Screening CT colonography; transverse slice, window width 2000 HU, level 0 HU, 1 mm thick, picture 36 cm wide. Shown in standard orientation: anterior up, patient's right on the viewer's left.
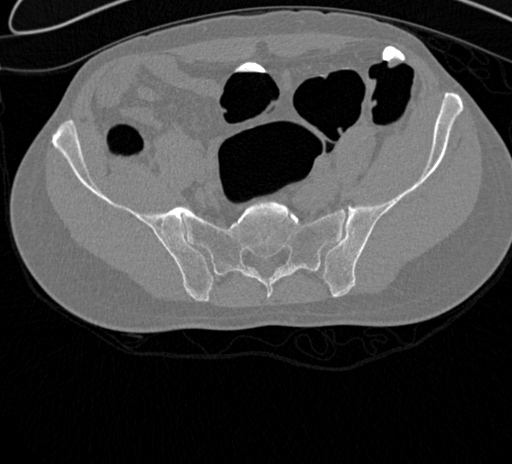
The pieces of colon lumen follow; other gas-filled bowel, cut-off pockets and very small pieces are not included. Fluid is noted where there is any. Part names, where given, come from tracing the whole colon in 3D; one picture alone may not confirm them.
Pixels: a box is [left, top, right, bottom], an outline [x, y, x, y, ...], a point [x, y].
The fluid lies against the anterior wall of the bowel, so the patient is prone (face down).
Level: about 5 cm below the iliac crests. The open lumen of the colon shows in 5 places.
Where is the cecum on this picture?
On the patient's right, [107, 125, 142, 154], 2.0 cm wide.
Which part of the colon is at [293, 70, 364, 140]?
Transverse colon, 3.5 cm wide.
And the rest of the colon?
Rectosigmoid region, near the midline, [219, 122, 321, 201], 4.6 cm wide.
Transverse colon, near the midline, [220, 63, 278, 122], 3.2 cm wide, 10% of it is fluid, contrast-tagged, about 1710 HU, up to 8 mm deep, fluid at [235, 63, 266, 73].
Sigmoid colon near the descending colon, on the patient's left, outline [388, 46, 389, 59, 386, 61, 386, 66, 391, 69, 400, 64, 398, 60, 398, 51, 400, 51, 407, 65, 412, 69, 412, 78, 409, 97, 402, 113, 395, 120, 382, 124, 373, 120, 372, 109, 377, 105, 377, 100, 372, 96, 377, 79, 370, 77, 369, 70, 373, 65, 383, 61, 383, 50], 2.4 cm wide, about 10% fluid, contrast-tagged, about 2150 HU, up to 11 mm deep, fluid at [382, 46, 389, 61] and [398, 51, 407, 64].